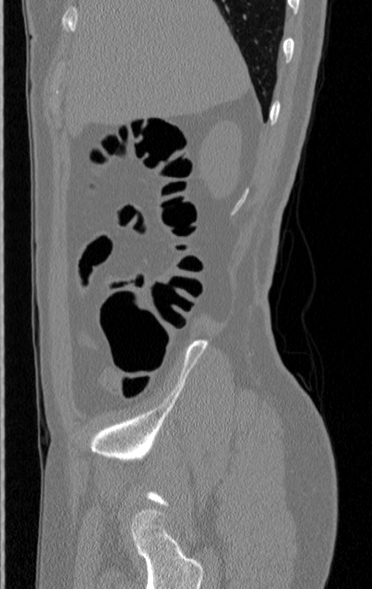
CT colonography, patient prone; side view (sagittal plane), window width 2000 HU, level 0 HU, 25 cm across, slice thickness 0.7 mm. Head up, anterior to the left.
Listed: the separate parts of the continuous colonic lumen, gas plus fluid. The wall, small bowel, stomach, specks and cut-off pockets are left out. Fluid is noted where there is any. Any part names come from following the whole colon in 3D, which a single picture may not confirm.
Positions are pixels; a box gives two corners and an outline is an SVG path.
The plane lies 8 cm right of the midline. The open lumen of the colon shows in 8 places.
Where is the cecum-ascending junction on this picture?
Cecum near the ascending colon, outline M173 277L195 279L201 285V290L197 295L188 292L182 287H172L180 298L192 304L189 310H185L174 303L169 305L173 311L184 319V324L181 327L177 325L176 327L163 317L155 304L152 293L156 283L167 285Z, 1.4 cm wide; ascending colon near the cecum, x1=162 y1=198 x2=195 y2=235, 1.7 cm wide; x1=178 y1=257 x2=201 y2=270, 0.9 cm wide.
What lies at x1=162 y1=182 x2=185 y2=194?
Ascending colon near the hepatic flexure, 0.6 cm wide.
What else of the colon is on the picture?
Cecum, x1=101 y1=291 x2=167 y2=371, 3.6 cm wide.
Hepatic flexure, x1=102 y1=136 x2=123 y2=153, 0.9 cm wide.
Hepatic flexure, outline M151 118L160 119L175 126L185 140L182 147L176 148L166 159L158 160L151 168L144 163L150 154L147 151L140 157L137 156L135 145L141 142L144 136L140 131L135 136L132 128V123L142 120L140 124V130L142 131Z, 2.3 cm wide.
Ascending colon near the hepatic flexure, x1=162 y1=158 x2=191 y2=176, 1.2 cm wide.